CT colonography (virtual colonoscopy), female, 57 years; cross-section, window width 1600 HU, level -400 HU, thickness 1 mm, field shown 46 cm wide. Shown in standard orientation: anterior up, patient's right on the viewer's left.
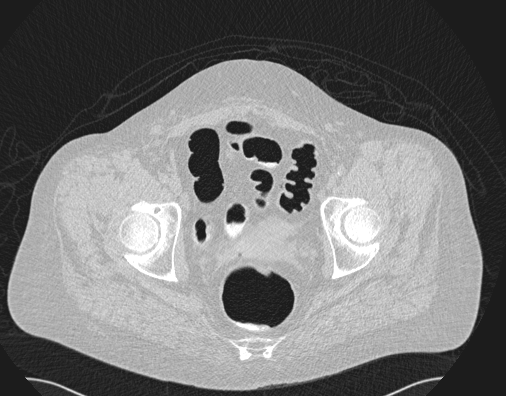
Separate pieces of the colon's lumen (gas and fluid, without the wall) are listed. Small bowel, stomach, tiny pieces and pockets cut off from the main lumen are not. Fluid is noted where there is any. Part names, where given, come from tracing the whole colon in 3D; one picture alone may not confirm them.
In pixels: boxes by their left, top, right and bottom edges, outlines as x,y pairs in turn, points as (x, y).
Patient supine (lying on the back): fluid settles along the back wall.
Level: about 14 cm below the iliac crests. 2 separate pieces of colon lumen.
Rectum, near the midline, at (l=223, t=268, r=293, b=330): 5.0 cm wide, about 5% fluid, tagged (370 HU), up to 10 mm deep, fluid at (l=233, t=320, r=271, b=330). Sigmoid colon, on the patient's left, at outline (306,144,313,146,312,153,315,160,315,165,310,168,310,171,314,174,313,176,311,178,305,176,303,178,305,183,311,184,306,189,309,198,306,203,303,201,299,203,301,207,299,210,293,208,290,212,281,205,280,199,282,194,288,199,292,199,294,196,286,188,286,184,294,186,296,182,286,176,291,171,296,172,299,169,296,164,297,161,292,157,293,150,300,149): 1.6 cm wide.